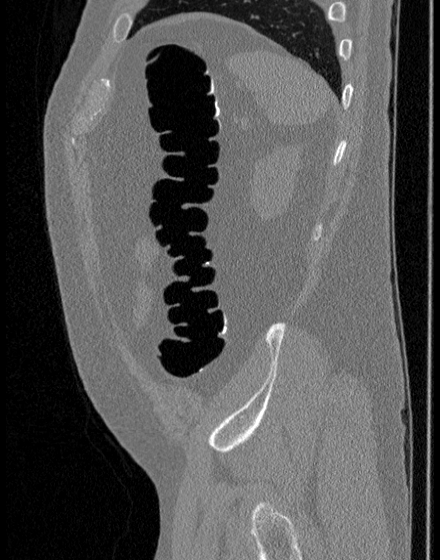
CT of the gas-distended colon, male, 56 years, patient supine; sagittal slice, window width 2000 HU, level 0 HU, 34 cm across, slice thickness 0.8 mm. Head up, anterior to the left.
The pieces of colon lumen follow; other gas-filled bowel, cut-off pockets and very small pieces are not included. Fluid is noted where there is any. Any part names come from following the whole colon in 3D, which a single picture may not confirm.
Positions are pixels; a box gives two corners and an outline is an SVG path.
The plane lies 11 cm left of the midline. The open lumen of the colon shows in one place.
Stretch from the junction of the sigmoid and descending colon to the left colic (splenic) flexure at outline M166 45L203 61L208 73L202 74L214 86L205 93L217 101L219 115L213 120L221 126L207 138L218 146L216 161L206 165L217 173L206 185L211 197L180 208H198L207 217L205 228L187 233L204 240L211 256L200 265L214 274L210 283L189 290L214 292L217 304L206 311L225 314L226 332L216 334L223 340L217 355L182 377L165 369L159 346L163 340H192L174 330L188 322L174 324L168 315L181 304H169L164 296L173 283L191 276L175 272L185 256L168 253L171 245L156 237L163 225L150 216L157 201L154 185L185 179L164 169L167 156L186 153L161 146L160 136L172 130L157 131L149 114L146 69L160 52L147 58Z: 4.5 cm wide, a little fluid, tagged (770 HU), up to 5 mm deep, fluid at x1=207 y1=81 x2=214 y2=93, x1=213 y1=102 x2=219 y2=119, x1=223 y1=319 x2=227 y2=325 and x1=218 y1=327 x2=226 y2=337.